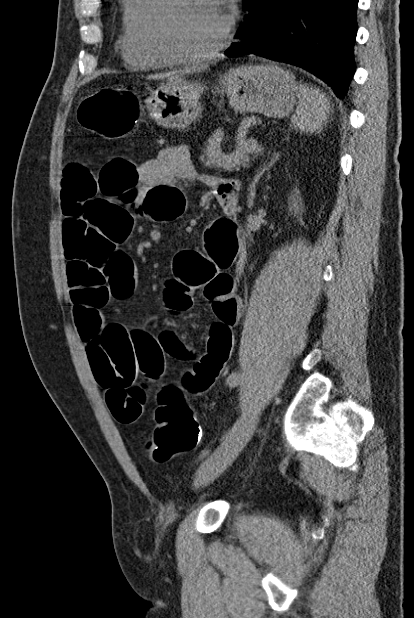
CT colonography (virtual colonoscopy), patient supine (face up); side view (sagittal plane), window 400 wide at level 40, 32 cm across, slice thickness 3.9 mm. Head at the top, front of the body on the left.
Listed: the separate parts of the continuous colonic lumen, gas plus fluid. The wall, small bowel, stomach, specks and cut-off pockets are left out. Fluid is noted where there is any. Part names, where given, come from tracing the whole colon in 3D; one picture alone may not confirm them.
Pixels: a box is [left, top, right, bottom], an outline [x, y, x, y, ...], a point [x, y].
The plane lies 5 cm left of the midline. 2 separate pieces of colon lumen.
1. Transverse colon: [78, 91, 136, 134]; 3.0 cm wide.
2. Sigmoid colon: outline [169, 388, 179, 393, 181, 397, 179, 403, 189, 411, 192, 420, 197, 424, 198, 432, 195, 434, 197, 435, 193, 446, 173, 451, 167, 457, 158, 459, 154, 452, 160, 447, 160, 443, 155, 439, 155, 433, 169, 427, 172, 420, 157, 420, 156, 411, 159, 408, 166, 408, 178, 403, 160, 401, 160, 393]; 2.3 cm wide; gas, with bright residue at its wall.